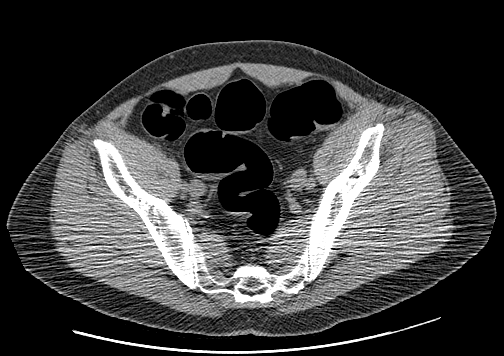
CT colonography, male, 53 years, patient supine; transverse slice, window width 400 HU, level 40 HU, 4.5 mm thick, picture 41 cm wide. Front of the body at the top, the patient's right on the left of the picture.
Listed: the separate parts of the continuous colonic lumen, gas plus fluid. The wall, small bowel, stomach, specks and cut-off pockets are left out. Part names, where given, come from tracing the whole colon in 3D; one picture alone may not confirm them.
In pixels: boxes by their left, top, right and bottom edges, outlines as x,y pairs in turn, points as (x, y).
The slice lies about 10 cm below the iliac crests. 3 separate pieces of colon lumen.
| Part | Side | Place | Width | Content |
| --- | --- | --- | --- | --- |
| colonic loop | near the midline | outline (210,132,220,132,222,140,230,136,252,144,267,159,271,168,269,183,241,189,235,195,241,199,267,191,274,196,278,217,262,220,276,221,268,233,261,233,250,225,253,212,231,210,221,199,221,182,247,171,245,160,226,171,195,171,188,164,185,148,189,141,196,135) | 3.1 cm | gas-filled; some tagged residue lies along the wall |
| colonic loop | near the midline | (l=216, t=80, r=264, b=129) | 3.6 cm | gas only |
| colonic loop | on the patient's left | (l=270, t=81, r=339, b=138) | 3.3 cm | no fluid |